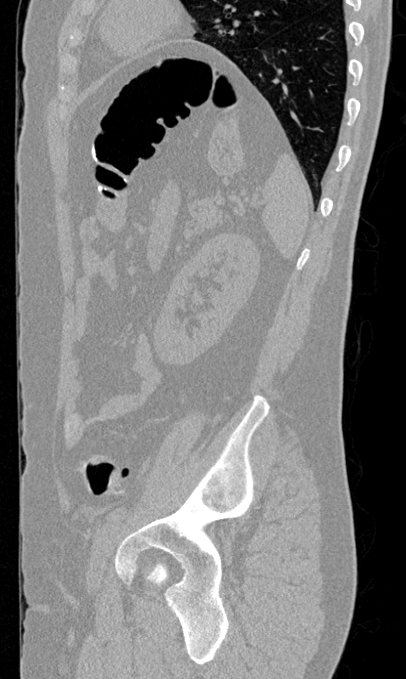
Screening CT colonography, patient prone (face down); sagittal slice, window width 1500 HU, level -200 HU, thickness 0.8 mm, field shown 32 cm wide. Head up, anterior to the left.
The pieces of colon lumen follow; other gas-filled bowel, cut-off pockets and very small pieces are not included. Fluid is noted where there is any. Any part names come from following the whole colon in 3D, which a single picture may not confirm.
Boxes give (left top right bottom), outlines (x y x y ...) and points (x y), in pixels.
The plane lies 7 cm left of the midline. The open lumen of the colon shows in 4 places.
| Part | Place | Width | Content |
| --- | --- | --- | --- |
| sigmoid colon | (87 463 112 494) | 1.6 cm | gas |
| left colic (splenic) flexure running into the transverse colon | outline (180 58 201 61 209 67 211 85 206 99 196 106 184 101 189 113 184 118 175 115 177 122 172 126 158 117 155 122 164 129 161 139 150 143 154 148 152 155 138 157 129 173 100 161 95 140 104 133 101 122 122 89 153 67 158 69 164 61) | 4.1 cm | gas, with bright residue at its wall |
| transverse colon | outline (97 166 116 174 122 179 125 185 120 188 115 188 98 180 96 177) | 1.1 cm | gas |
| left colic (splenic) flexure | (213 76 235 107) | 1.6 cm | gas |